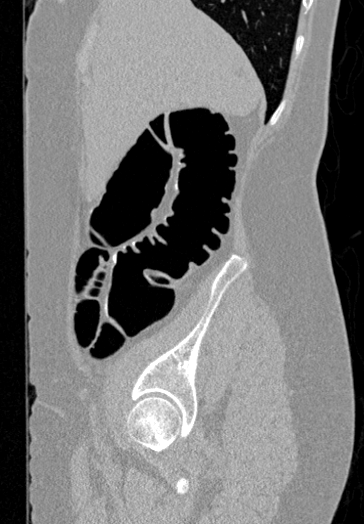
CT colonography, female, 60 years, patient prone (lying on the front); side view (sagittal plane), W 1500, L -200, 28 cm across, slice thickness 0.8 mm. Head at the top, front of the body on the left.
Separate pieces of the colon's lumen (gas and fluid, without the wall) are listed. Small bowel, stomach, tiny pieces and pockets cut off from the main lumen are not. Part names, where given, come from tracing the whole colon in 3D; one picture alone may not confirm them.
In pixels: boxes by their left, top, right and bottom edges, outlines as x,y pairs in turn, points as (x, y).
The plane lies 8 cm right of the midline. The open lumen of the colon shows in 3 places.
1. Transverse colon near the hepatic flexure: outline (146,129,171,157,164,191,157,206,150,210,149,223,112,246,91,225,91,216,100,205,114,172); 4.1 cm wide; gas only.
2. Stretch from the hepatic flexure to the cecum: outline (194,108,219,114,228,128,223,133,234,139,227,150,236,157,227,167,234,172,233,188,229,199,220,198,229,208,223,213,228,226,225,232,210,228,219,246,203,244,207,258,200,264,190,260,181,276,142,269,151,287,173,291,173,303,129,336,109,314,113,256,125,254,127,247,139,254,136,243,145,236,152,246,153,237,168,244,156,227,169,226,179,174,187,165,169,119); 3.7 cm wide; under 5% fluid, contrast-tagged, about 560 HU, up to 5 mm deep, fluid at (l=111, t=254, r=117, b=266).
3. Hepatic flexure: (l=150, t=115, r=166, b=142); 0.9 cm wide; no fluid.